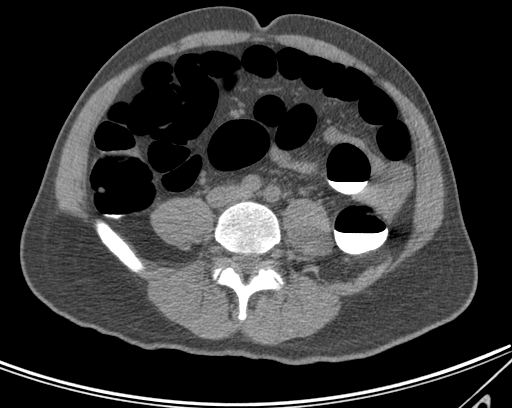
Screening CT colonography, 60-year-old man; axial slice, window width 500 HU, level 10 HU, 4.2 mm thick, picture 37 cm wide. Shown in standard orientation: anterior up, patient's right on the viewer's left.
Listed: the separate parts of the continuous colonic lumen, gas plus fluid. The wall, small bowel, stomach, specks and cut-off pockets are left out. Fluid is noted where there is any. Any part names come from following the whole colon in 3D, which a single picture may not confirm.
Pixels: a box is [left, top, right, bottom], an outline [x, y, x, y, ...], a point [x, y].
The fluid lies against the back wall of the bowel, so the patient is supine (lying on the back).
Height: at the iliac crests. 6 separate pieces of colon lumen.
1. Colon, on the patient's right: [92, 159, 152, 217]; 2.3 cm wide; under 5% fluid, tagged bright, near 340 HU, up to 4 mm deep, fluid at [106, 213, 121, 217].
2. Colon, on the patient's right: [96, 122, 133, 149]; 1.7 cm wide.
3. Colon, on the patient's right: [130, 90, 180, 132]; 2.4 cm wide.
4. Colon, near the midline: [209, 121, 267, 168]; 3.2 cm wide.
5. Colon, on the patient's left: [328, 145, 368, 193]; 2.8 cm wide; fluid fills about 25%, tagged bright, near 1060 HU, up to 11 mm deep, fluid at [330, 179, 366, 193].
6. Colon, on the patient's left: [335, 208, 385, 253]; 2.7 cm wide; 60% of it is fluid, tagged bright, near 1000 HU, up to 20 mm deep, fluid at [335, 226, 385, 253].